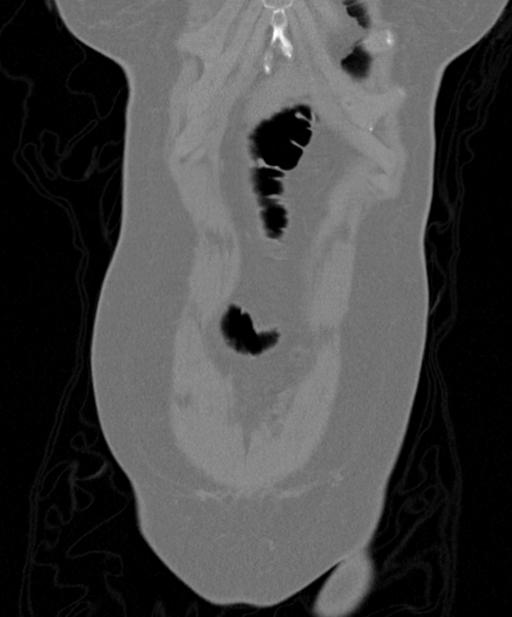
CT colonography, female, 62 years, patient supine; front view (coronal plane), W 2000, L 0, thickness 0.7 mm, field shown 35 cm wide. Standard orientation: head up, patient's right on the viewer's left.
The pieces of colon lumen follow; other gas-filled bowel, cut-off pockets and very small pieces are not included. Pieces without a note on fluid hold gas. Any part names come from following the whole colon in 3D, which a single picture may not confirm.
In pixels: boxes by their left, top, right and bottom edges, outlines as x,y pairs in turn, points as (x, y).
The open lumen of the colon shows in 4 places.
| Part | Side | Place | Width |
| --- | --- | --- | --- |
| transverse colon | near the midline | outline (231,308,239,309,241,315,245,314,248,316,251,328,256,335,271,336,273,338,272,341,268,342,266,346,262,347,256,353,252,353,243,346,237,349,236,341,233,337,230,339,223,328) | 1.7 cm |
| transverse colon | near the midline | outline (298,107,309,110,309,118,299,110,293,115,309,124,305,128,310,131,310,135,304,145,294,139,289,140,301,150,296,163,289,169,266,163,257,154,258,148,253,137,256,130,262,123,271,121,286,110) | 2.4 cm |
| transverse colon | near the midline | (l=257, t=167, r=281, b=195) | 1.2 cm |
| transverse colon | near the midline | outline (265,199,268,200,268,203,276,207,280,207,284,211,282,216,285,221,283,226,280,226,278,228,280,231,278,233,273,232,272,229,267,226,264,213,267,211,268,205,264,202) | 1.2 cm |